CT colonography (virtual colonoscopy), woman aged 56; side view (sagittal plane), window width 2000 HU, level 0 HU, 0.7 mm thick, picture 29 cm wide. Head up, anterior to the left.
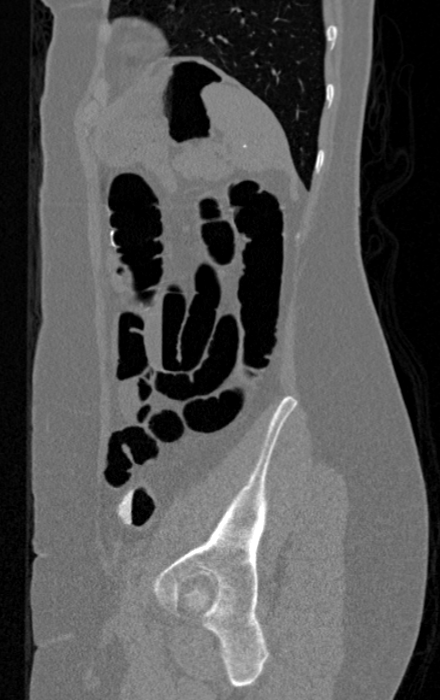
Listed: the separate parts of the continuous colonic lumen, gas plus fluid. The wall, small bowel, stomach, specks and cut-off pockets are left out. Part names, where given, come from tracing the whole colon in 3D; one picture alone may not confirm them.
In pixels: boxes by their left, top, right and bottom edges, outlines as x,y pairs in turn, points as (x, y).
The fluid lies against the anterior wall of the bowel, so the patient is prone (lying on the front).
The plane lies 8 cm left of the midline. The open lumen of the colon shows in 5 places.
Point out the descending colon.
(l=230, t=181, r=282, b=368), 2.8 cm wide, gas-filled, no fluid.
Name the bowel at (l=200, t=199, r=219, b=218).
Left colic (splenic) flexure running into the transverse colon, 1.0 cm wide, gas-filled, no fluid.
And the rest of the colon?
Transverse colon, (l=109, t=173, r=162, b=299), 2.9 cm wide, gas-filled; some tagged residue lies along the wall.
Sigmoid colon near the descending colon, (l=118, t=490, r=153, b=524), 2.0 cm wide, 40% of it is fluid, tagged (600 HU), up to 12 mm deep, fluid at (l=118, t=490, r=135, b=524).
Left colic (splenic) flexure running into the transverse colon, (l=202, t=222, r=233, b=263), 1.9 cm wide, gas-filled, no fluid.